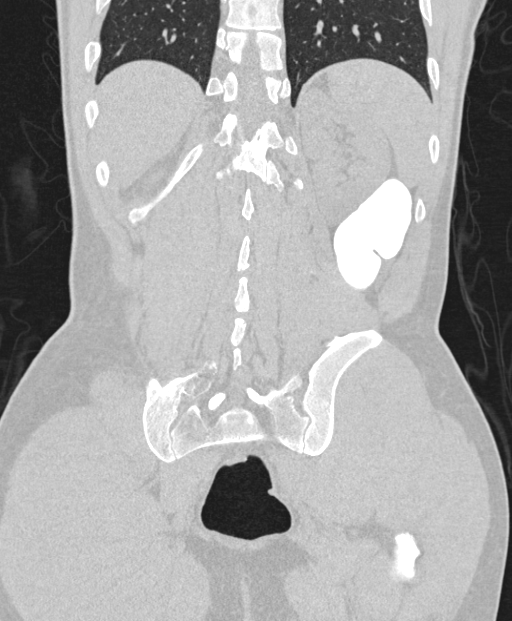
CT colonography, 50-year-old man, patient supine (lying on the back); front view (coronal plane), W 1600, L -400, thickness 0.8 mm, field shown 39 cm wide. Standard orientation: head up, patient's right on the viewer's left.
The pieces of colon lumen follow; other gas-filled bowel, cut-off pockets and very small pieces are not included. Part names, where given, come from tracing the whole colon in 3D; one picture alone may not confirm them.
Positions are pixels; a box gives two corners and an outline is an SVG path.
The open lumen of the colon shows in 2 places.
1. Rectum, near the midline: x1=202 y1=456 x2=290 y2=538; 4.7 cm wide; gas-filled, no fluid.
2. Descending colon, on the patient's left: outline M389 180L398 181L408 191L410 220L400 247L380 258L372 282L355 288L344 280L338 268L335 239L340 230L347 228L354 212Z; 4.2 cm wide; fluid-filled, almost no gas, tagged bright, near 790 HU.